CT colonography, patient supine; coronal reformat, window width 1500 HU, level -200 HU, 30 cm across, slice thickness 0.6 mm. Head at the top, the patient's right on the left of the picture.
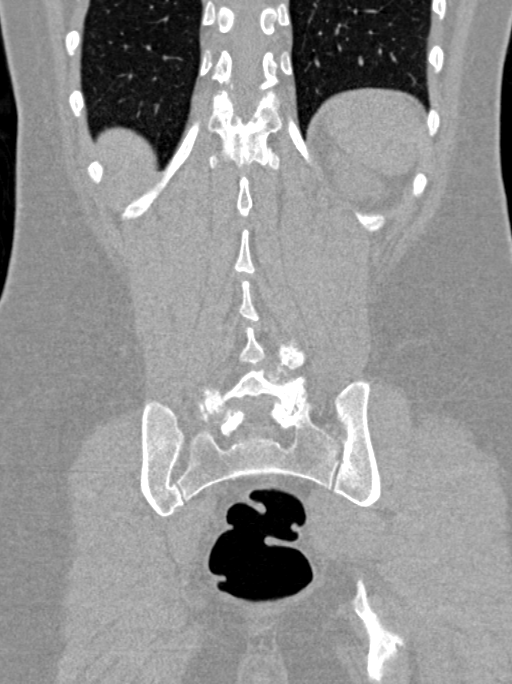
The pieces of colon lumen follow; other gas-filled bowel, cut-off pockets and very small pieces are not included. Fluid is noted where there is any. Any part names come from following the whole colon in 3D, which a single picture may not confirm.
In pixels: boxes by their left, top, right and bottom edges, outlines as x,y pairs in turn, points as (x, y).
One piece of colon lumen.
1. Rectum near the sigmoid colon, near the midline: (l=209, t=490, r=311, b=600); 3.3 cm wide.